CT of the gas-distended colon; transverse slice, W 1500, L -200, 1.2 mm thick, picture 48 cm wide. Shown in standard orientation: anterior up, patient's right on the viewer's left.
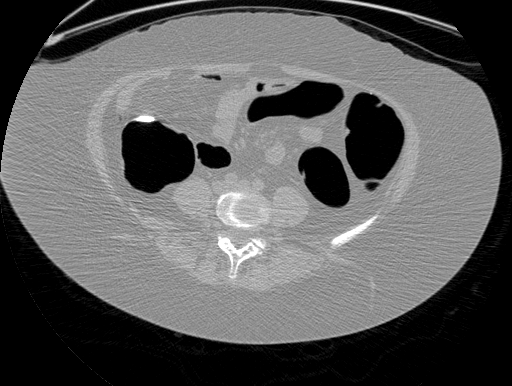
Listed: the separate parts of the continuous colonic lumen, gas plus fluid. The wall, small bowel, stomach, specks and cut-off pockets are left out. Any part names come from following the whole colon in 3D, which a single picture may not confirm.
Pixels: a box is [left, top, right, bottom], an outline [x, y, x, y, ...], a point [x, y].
Patient prone: fluid settles along the anterior wall.
Height: at the iliac crests. The open lumen of the colon shows in 4 places.
1. Loop of colon, on the patient's right: [122, 116, 194, 192]; 5.6 cm wide; under 5% fluid, tagged bright, near 2110 HU, up to 8 mm deep, fluid at [134, 116, 155, 124].
2. Loop of colon, on the patient's left: outline [305, 81, 336, 85, 340, 88, 342, 97, 328, 111, 309, 117, 280, 114, 266, 115, 252, 121, 249, 119, 248, 111, 254, 100, 283, 94]; 3.2 cm wide; filled with gas.
3. Loop of colon, on the patient's left: [299, 147, 349, 206]; 3.7 cm wide; gas-filled, no fluid.
4. Loop of colon, on the patient's left: [346, 93, 403, 179]; 4.9 cm wide; gas only.
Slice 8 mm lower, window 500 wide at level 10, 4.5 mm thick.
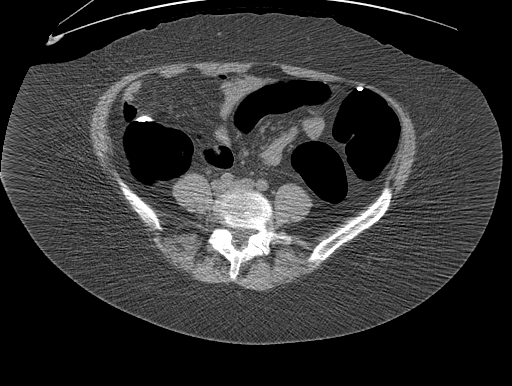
4 separate pieces of colon lumen.
1. Loop of colon, on the patient's right: [125, 117, 192, 181]; 4.5 cm wide; a little fluid, tagged bright, near 1250 HU, up to 6 mm deep, fluid at [136, 117, 151, 122].
2. Loop of colon, on the patient's left: outline [295, 81, 321, 83, 327, 93, 324, 97, 312, 102, 300, 103, 285, 111, 267, 112, 248, 129, 237, 124, 238, 111, 249, 96, 263, 88, 285, 86]; 2.4 cm wide; filled with gas.
3. Loop of colon, on the patient's left: [293, 142, 346, 201]; 3.8 cm wide; no fluid.
4. Loop of colon, on the patient's left: [333, 90, 399, 178]; 4.0 cm wide; gas, with bright residue at its wall.
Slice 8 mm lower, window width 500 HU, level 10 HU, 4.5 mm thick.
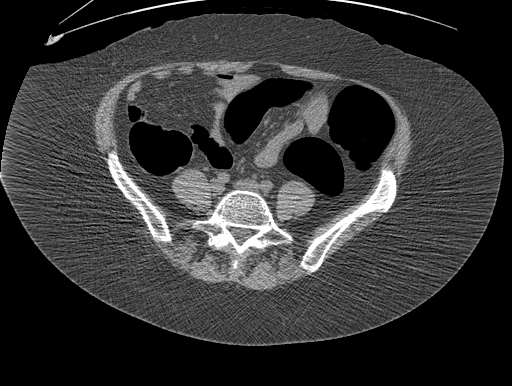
Colon lumen: 4 pieces.
1. Loop of colon, on the patient's right: [131, 123, 190, 173]; 3.9 cm wide; gas only.
2. Loop of colon, near the midline: outline [269, 80, 300, 81, 305, 85, 293, 98, 269, 105, 248, 136, 242, 140, 236, 140, 227, 126, 227, 114, 231, 104, 238, 97]; 3.0 cm wide; filled with gas.
3. Loop of colon, on the patient's left: [285, 138, 342, 193]; 3.8 cm wide; filled with gas.
4. Loop of colon, on the patient's left: [329, 87, 392, 161]; 4.5 cm wide; no fluid.